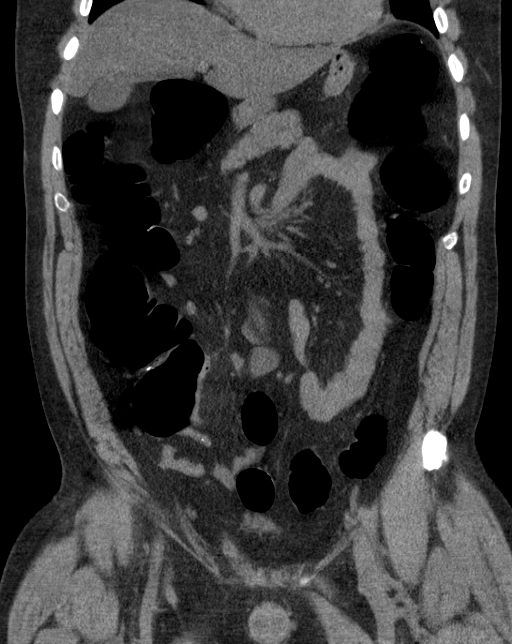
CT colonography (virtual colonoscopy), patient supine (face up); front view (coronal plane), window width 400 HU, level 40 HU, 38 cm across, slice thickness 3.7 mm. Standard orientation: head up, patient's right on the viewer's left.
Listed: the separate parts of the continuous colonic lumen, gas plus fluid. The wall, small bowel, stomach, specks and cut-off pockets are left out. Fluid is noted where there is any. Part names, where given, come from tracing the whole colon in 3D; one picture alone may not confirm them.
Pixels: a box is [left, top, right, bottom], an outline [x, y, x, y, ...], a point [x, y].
Colon lumen: 14 pieces.
Right colic (hepatic) flexure running into the ascending colon, on the patient's right, at outline [81, 135, 97, 141, 99, 165, 107, 165, 111, 171, 108, 180, 98, 188, 95, 195, 87, 198, 82, 198, 76, 193, 76, 189, 83, 184, 73, 179, 78, 178, 79, 175, 70, 172, 65, 158, 68, 144]: 2.5 cm wide. Ascending colon near the cecum, on the patient's right, at [87, 267, 175, 365]: 3.9 cm wide. Transverse colon, on the patient's right, at outline [121, 184, 142, 186, 139, 198, 153, 201, 157, 220, 144, 230, 147, 234, 157, 228, 165, 231, 176, 255, 169, 265, 156, 266, 142, 262, 125, 250, 115, 236, 111, 208, 115, 191]: 2.8 cm wide. Cecum, on the patient's right, at outline [187, 342, 192, 342, 202, 356, 192, 379, 192, 400, 187, 415, 170, 432, 157, 434, 148, 431, 134, 415, 134, 390, 150, 372, 161, 368]: 4.1 cm wide, a trace of fluid. Transverse colon running into the right colic (hepatic) flexure, on the patient's right, at [152, 81, 226, 159]: 4.3 cm wide. Cecum, on the patient's right, at [168, 321, 187, 346]: 0.8 cm wide. Sigmoid colon, near the midline, at [238, 470, 272, 509]: 2.4 cm wide. Sigmoid colon, near the midline, at [243, 395, 275, 442]: 2.4 cm wide. Sigmoid colon, on the patient's left, at [290, 454, 329, 508]: 2.6 cm wide. Sigmoid colon near the descending colon, on the patient's left, at outline [377, 420, 380, 424, 382, 451, 364, 474, 349, 474, 343, 465, 345, 454, 360, 442, 358, 434, 363, 425, 368, 421]: 1.9 cm wide. Left colic (splenic) flexure running into the transverse colon, on the patient's left, at outline [404, 35, 413, 36, 434, 59, 432, 84, 415, 101, 394, 101, 374, 115, 381, 121, 377, 130, 366, 134, 360, 132, 354, 127, 353, 114, 372, 77, 377, 77, 371, 68, 372, 58, 381, 46]: 4.2 cm wide. Descending colon, on the patient's left, at [383, 149, 446, 208]: 3.9 cm wide. Descending colon, on the patient's left, at [388, 224, 432, 316]: 2.8 cm wide. Descending colon, on the patient's left, at [403, 116, 419, 135]: 1.1 cm wide.